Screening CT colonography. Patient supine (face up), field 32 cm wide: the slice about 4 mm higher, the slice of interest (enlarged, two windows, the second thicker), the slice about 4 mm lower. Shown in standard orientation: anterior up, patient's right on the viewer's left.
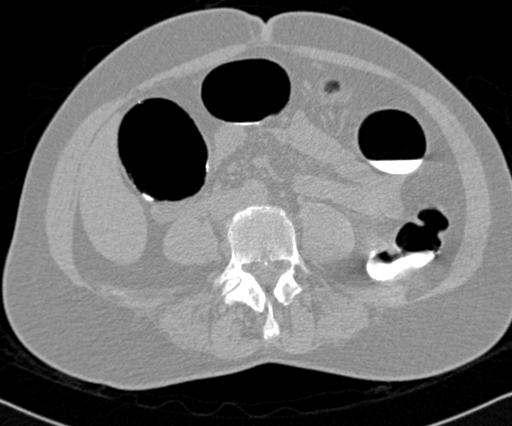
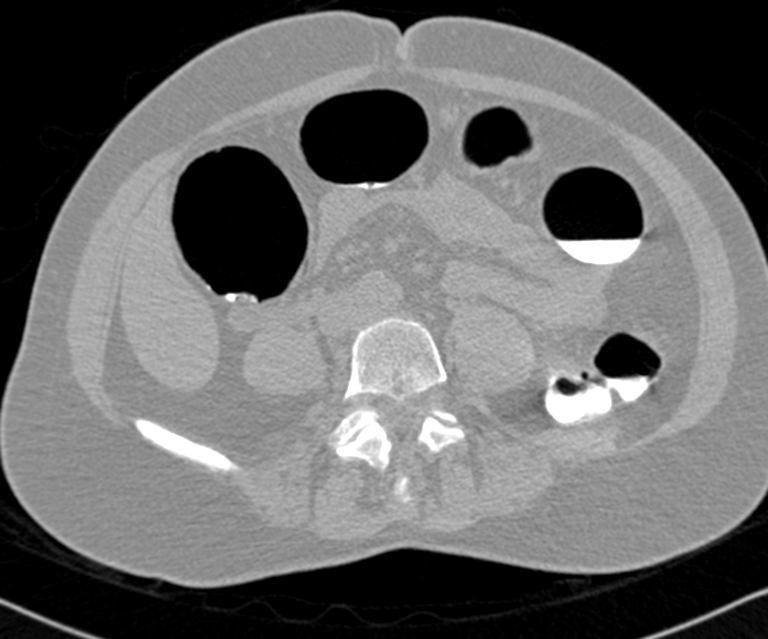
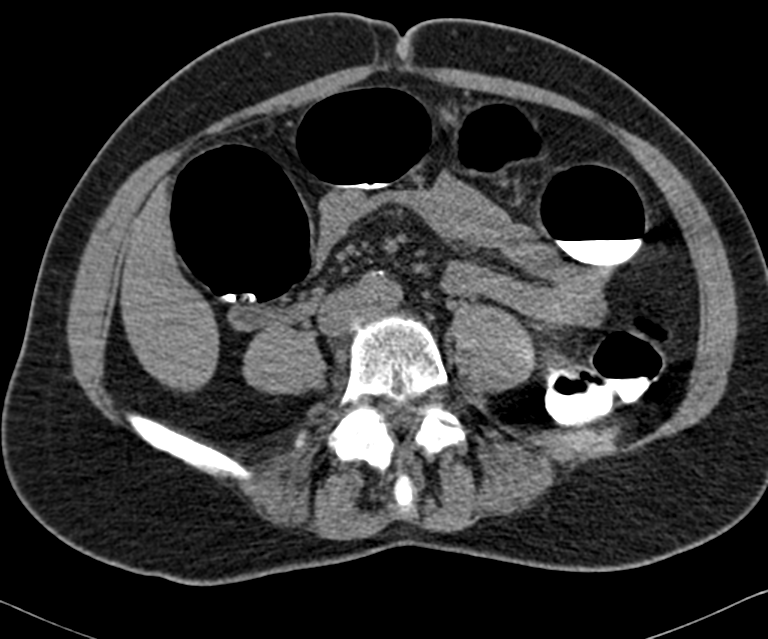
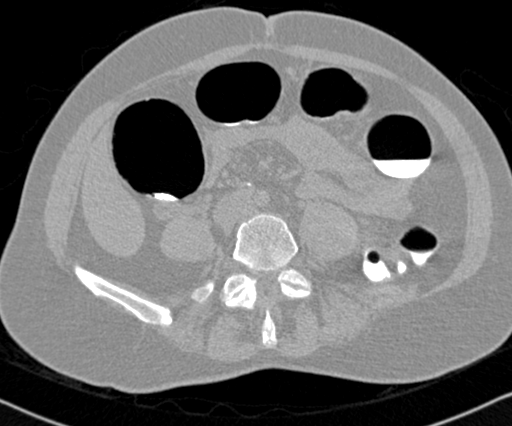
Level: at the iliac crests.
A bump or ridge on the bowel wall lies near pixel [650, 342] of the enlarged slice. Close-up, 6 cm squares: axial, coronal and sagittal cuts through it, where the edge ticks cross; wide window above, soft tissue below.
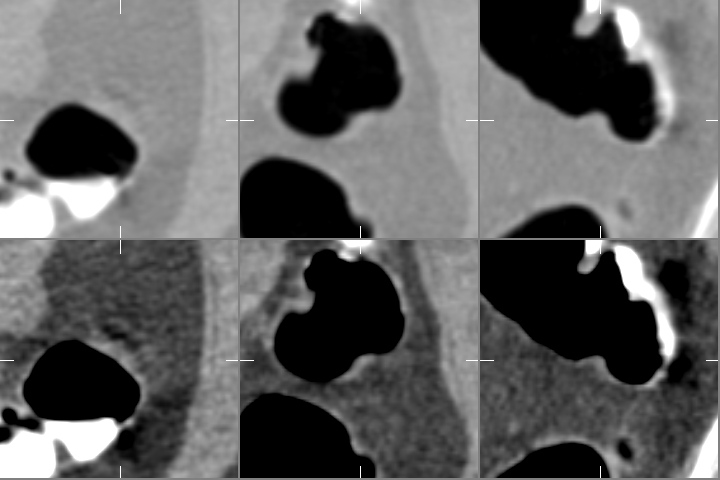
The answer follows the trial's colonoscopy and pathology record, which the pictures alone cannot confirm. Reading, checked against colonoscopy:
No polyp was recorded on CT colonography or optical colonoscopy, so a look-alike is likely.